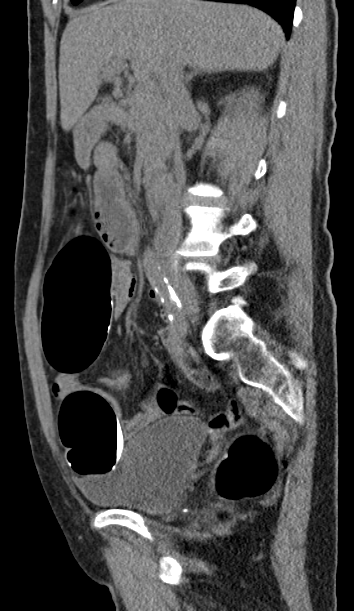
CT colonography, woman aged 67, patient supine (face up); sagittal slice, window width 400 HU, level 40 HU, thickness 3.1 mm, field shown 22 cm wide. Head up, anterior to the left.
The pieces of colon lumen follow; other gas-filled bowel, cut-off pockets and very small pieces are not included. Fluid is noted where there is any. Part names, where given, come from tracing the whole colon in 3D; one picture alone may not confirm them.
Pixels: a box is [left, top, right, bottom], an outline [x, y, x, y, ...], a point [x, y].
The plane lies 3 cm right of the midline. The open lumen of the colon shows in 3 places.
1. Transverse colon: [42, 238, 109, 372]; 4.0 cm wide.
2. Sigmoid colon: [60, 393, 122, 472]; 3.3 cm wide; 5% of it is fluid, contrast-tagged, about 1060 HU, up to 6 mm deep, fluid at [114, 428, 122, 460].
3. Rectum: [219, 438, 274, 497]; 2.9 cm wide.